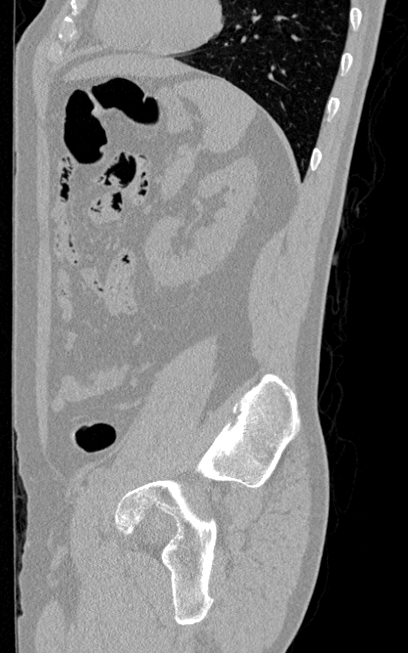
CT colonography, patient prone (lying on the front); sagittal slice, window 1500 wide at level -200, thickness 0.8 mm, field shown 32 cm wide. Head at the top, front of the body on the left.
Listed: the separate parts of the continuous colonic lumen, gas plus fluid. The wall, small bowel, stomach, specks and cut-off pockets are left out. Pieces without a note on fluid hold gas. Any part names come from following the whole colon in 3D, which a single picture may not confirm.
Boxes give (left top right bottom), outlines (x y x y ...) and points (x y), in pixels.
The plane lies 7 cm left of the midline. 3 separate pieces of colon lumen.
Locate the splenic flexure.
Splenic flexure running into the transverse colon, (64 90 106 163), 3.0 cm wide; outline (116 78 125 79 136 85 143 93 141 98 143 103 146 98 154 99 157 107 155 121 148 123 137 121 114 105 107 107 102 105 94 95 93 87), 2.3 cm wide.
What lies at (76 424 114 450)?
Sigmoid colon, 1.9 cm wide.